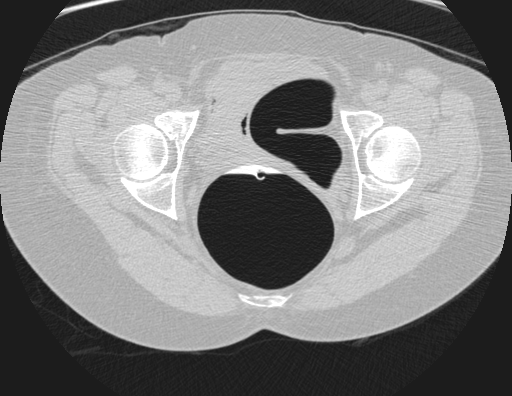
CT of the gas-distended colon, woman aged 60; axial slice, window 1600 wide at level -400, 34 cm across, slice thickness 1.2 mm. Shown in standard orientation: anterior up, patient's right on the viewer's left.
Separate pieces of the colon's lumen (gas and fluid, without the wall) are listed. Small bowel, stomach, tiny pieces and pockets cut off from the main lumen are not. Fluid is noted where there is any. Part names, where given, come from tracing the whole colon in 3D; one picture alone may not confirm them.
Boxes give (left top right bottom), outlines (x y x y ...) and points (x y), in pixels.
The fluid lies against the front wall of the bowel, so the patient is prone (face down).
Height: about 12 cm below the iliac crests. 2 separate pieces of colon lumen.
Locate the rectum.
Across the midline, (198 165 333 288), 7.7 cm wide, under 5% fluid, contrast-tagged, about 480 HU, up to 9 mm deep, fluid at (223 165 283 177).
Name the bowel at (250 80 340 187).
Sigmoid colon, 3.2 cm wide.
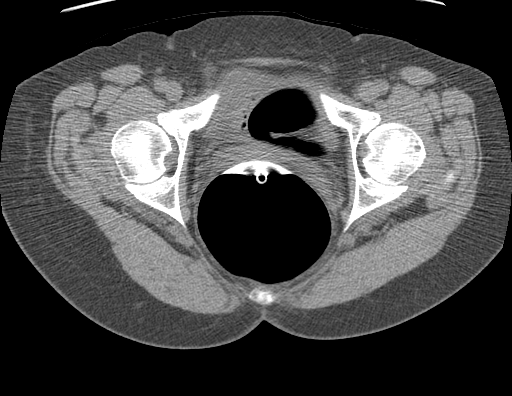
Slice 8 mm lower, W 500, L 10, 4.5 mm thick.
2 separate pieces of colon lumen.
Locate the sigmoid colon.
Near the midline, (249 92 310 136), 2.6 cm wide.
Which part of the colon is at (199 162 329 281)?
Rectum, 6.4 cm wide, under 5% fluid, contrast-tagged, about 430 HU, up to 9 mm deep, fluid at (222 164 255 176) and (278 168 290 175).
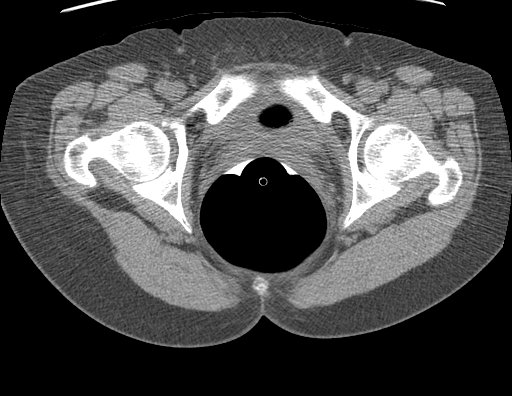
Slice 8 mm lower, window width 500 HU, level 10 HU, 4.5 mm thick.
The open lumen of the colon shows in 2 places.
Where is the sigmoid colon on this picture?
Near the midline, (265 111 285 123), 0.7 cm wide.
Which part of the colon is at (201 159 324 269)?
Rectum, 6.8 cm wide, a little fluid, tagged bright, near 560 HU, up to 10 mm deep, fluid at (225 162 245 176).